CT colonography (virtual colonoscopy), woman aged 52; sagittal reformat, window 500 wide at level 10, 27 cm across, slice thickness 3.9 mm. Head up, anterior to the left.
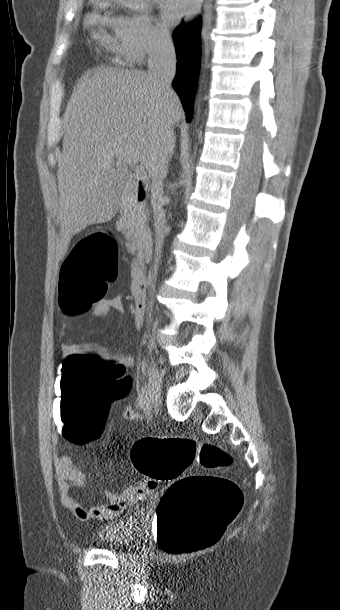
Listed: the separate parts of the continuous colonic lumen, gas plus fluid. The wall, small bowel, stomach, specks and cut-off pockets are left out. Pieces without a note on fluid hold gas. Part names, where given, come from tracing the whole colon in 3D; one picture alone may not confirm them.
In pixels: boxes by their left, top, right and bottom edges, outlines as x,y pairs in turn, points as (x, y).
The fluid lies against the front wall of the bowel, so the patient is prone.
The plane lies 1 cm right of the midline. The open lumen of the colon shows in 5 places.
1. Cecum: (l=53, t=354, r=130, b=440); 4.4 cm wide; 10% of it is fluid, tagged (870 HU), fluid at (l=53, t=365, r=66, b=433).
2. Transverse colon near the hepatic flexure: (l=59, t=233, r=116, b=312); 3.4 cm wide.
3. Sigmoid colon: (l=131, t=438, r=195, b=478); 3.0 cm wide.
4. Rectum: (l=152, t=477, r=242, b=552); 5.4 cm wide; a little fluid, tagged bright, near 860 HU, up to 5 mm deep, fluid at (l=152, t=513, r=158, b=539).
5. Sigmoid colon: (l=200, t=446, r=228, b=466); 1.4 cm wide.